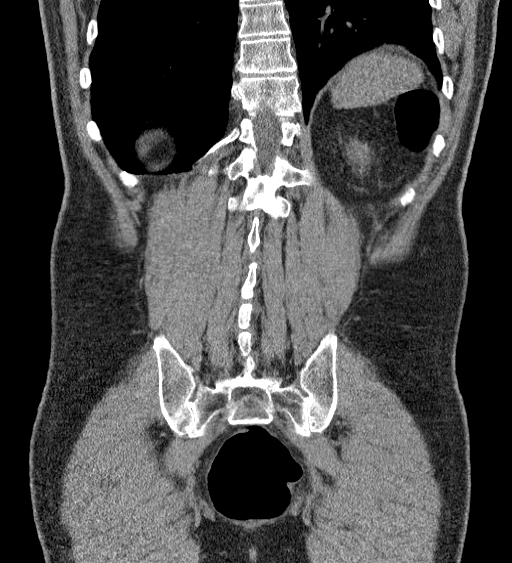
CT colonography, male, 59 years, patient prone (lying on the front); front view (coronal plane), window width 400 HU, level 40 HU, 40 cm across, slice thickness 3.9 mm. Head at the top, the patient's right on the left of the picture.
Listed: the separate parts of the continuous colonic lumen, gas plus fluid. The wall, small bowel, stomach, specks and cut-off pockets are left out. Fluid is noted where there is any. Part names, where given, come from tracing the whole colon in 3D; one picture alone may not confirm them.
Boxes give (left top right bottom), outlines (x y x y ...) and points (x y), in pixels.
The open lumen of the colon shows in 2 places.
1. Rectum, near the midline: (209 428 300 517); 5.8 cm wide.
2. Descending colon, on the patient's left: (396 91 437 147); 3.1 cm wide.